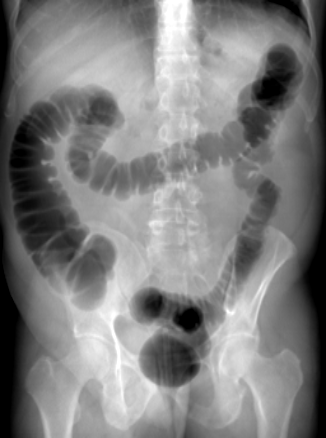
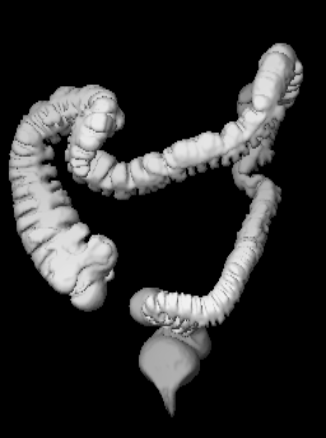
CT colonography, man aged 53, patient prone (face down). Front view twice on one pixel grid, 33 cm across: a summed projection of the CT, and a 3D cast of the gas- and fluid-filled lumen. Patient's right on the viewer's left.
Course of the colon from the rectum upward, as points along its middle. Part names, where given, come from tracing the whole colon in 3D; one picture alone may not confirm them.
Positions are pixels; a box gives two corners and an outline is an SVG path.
Rectum: (x=171, y=407) -> (x=182, y=374) -> (x=173, y=358) -> (x=187, y=348).
Rectosigmoid region: (x=187, y=348) -> (x=193, y=324) -> (x=164, y=305).
Sigmoid colon: (x=164, y=305) -> (x=145, y=309) -> (x=176, y=314) -> (x=193, y=323) -> (x=167, y=317) -> (x=176, y=307) -> (x=215, y=309) -> (x=229, y=294).
Junction of the sigmoid and descending colon: (x=229, y=294) -> (x=241, y=263) -> (x=253, y=240) -> (x=257, y=223).
Descending colon: (x=257, y=223) -> (x=268, y=193) -> (x=243, y=175) -> (x=259, y=143) -> (x=254, y=115) -> (x=263, y=91) -> (x=277, y=89) -> (x=281, y=74).
Splenic flexure: (x=281, y=74) -> (x=277, y=60) -> (x=267, y=89).
Transverse colon: (x=267, y=89) -> (x=254, y=123) -> (x=223, y=146) -> (x=185, y=154) -> (x=151, y=171) -> (x=114, y=178) -> (x=81, y=166) -> (x=91, y=133) -> (x=106, y=111).
Hepatic flexure: (x=106, y=111) -> (x=76, y=106) -> (x=41, y=123).
Ascending colon: (x=41, y=123) -> (x=27, y=158) -> (x=37, y=196) -> (x=42, y=215).
Upper cecum or lowest ascending colon: (x=42, y=215) -> (x=58, y=246).
Cecum: (x=58, y=246) -> (x=82, y=270).
Length along the centre, lowest rectum to cecum: 147 cm. Lumen volume: 1,270 mL gas, 40 mL fluid. Widest in the upper cecum or lowest ascending colon, 4.0 cm. The splenic flexure is 16 cm and the hepatic flexure 11 cm above the iliac crests.